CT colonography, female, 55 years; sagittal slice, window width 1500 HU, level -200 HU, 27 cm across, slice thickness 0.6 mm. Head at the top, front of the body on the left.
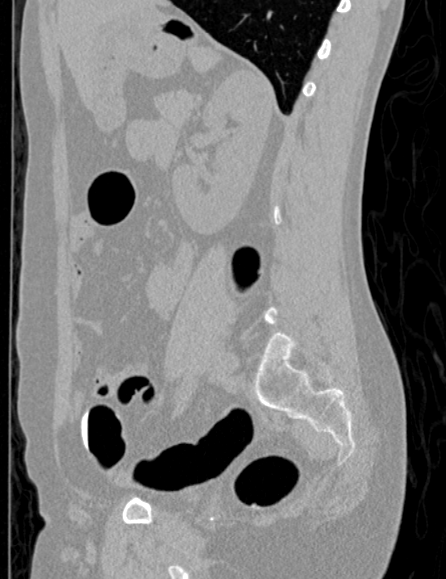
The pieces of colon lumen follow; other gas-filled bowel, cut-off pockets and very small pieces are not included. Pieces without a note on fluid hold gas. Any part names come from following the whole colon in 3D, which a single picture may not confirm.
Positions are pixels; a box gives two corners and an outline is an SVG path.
Patient prone (lying on the front): fluid settles along the front wall.
The plane lies 4 cm left of the midline. Colon lumen: 5 pieces.
Sigmoid colon at x1=82 y1=406 x2=124 y2=466: 2.3 cm wide, fluid fills about 10%, tagged (890 HU), up to 5 mm deep, fluid at x1=82 y1=411 x2=90 y2=451. Transverse colon at x1=88 y1=172 x2=134 y2=224: 2.8 cm wide. Sigmoid colon at outline M233 410H243L249 416L251 439L216 476L175 490L156 489L134 478L138 463L153 461L172 446L197 445Z: 2.5 cm wide. Descending colon at x1=232 y1=247 x2=258 y2=287: 1.6 cm wide. Rectum at x1=235 y1=457 x2=297 y2=504: 2.7 cm wide.